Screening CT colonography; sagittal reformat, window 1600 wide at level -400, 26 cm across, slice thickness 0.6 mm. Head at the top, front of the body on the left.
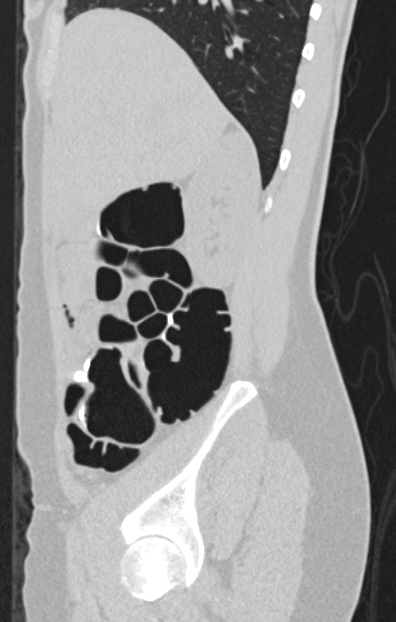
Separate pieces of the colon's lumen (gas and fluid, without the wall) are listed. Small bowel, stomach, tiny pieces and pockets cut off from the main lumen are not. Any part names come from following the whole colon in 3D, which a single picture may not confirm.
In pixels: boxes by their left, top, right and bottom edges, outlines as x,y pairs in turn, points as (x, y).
Patient prone (lying on the front): fluid settles along the anterior wall.
The plane lies 5 cm right of the midline. 3 separate pieces of colon lumen.
1. Cecum: outline (100,349,117,349,124,381,150,414,153,429,141,443,94,435,77,419,83,406,84,416,88,416,88,402,96,386,92,381,78,382,74,377); 3.4 cm wide; 10% of it is fluid, tagged (1020 HU), up to 12 mm deep, fluid at (l=74, t=360, r=91, b=382) and (l=77, t=406, r=87, b=426).
2. Transverse colon running into the hepatic flexure: (l=101, t=183, r=183, b=247); 3.6 cm wide; no fluid.
3. Ascending colon near the cecum: outline (199,289,219,290,224,296,227,309,215,312,229,316,229,325,222,329,230,335,227,364,220,384,207,401,197,410,189,408,187,418,165,422,162,406,154,408,149,393,151,372,146,367,145,349,150,341,160,340,169,347,169,360,180,360,181,347,166,335,169,327,181,328,174,322,174,313,188,312,190,306,182,306,187,296); 3.2 cm wide; gas-filled; some tagged residue lies along the wall.